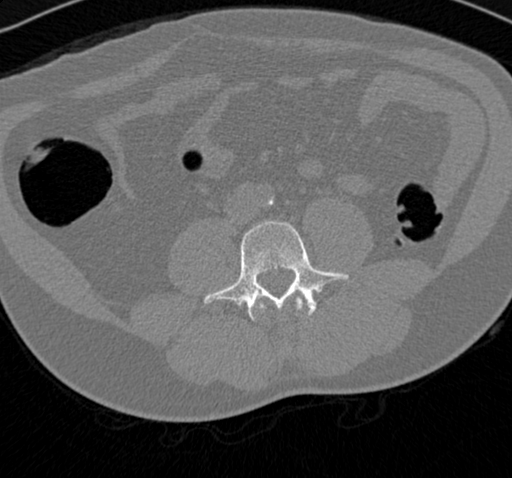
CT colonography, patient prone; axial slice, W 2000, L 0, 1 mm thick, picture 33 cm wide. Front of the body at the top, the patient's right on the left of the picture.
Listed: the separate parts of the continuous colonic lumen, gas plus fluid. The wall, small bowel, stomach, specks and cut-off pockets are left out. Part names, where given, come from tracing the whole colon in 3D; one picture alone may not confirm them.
Positions are pixels; a box gives two corners and an outline is an SVG path.
Level: about 2 cm above the top of the iliac crests. Colon lumen: 3 pieces.
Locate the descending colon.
On the patient's left, outline M410 185L418 186L421 191L428 193L435 207L434 214L441 215L432 233L419 240L412 239L403 231V228L410 229L414 226L412 221L408 218L403 220L398 218V215L406 210L403 203L398 204L399 196Z, 1.8 cm wide, filled with gas.
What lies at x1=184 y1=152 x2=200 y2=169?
Transverse colon, 1.1 cm wide, gas-filled, no fluid.
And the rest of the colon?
Ascending colon, on the patient's right, x1=20 y1=139 x2=111 y2=225, 4.3 cm wide, no fluid.
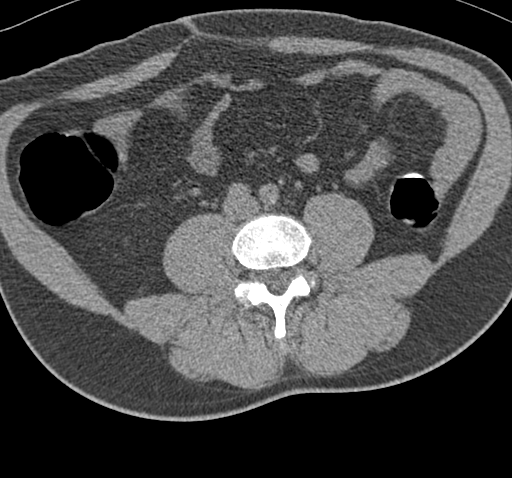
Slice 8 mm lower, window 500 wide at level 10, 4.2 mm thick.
The open lumen of the colon shows in 3 places.
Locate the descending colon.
On the patient's left, x1=392 y1=174 x2=436 y2=224, 2.3 cm wide, fluid fills about 5%, contrast-tagged, about 460 HU, up to 4 mm deep, fluid at x1=404 y1=174 x2=421 y2=179.
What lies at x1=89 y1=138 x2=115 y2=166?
Cecum near the ascending colon, 0.8 cm wide, gas only.
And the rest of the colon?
Ascending colon, on the patient's right, x1=21 y1=135 x2=111 y2=221, 4.6 cm wide, gas only.
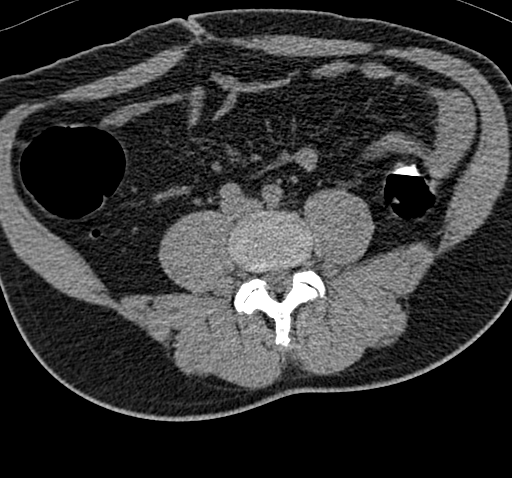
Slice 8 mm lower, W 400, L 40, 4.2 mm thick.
Colon lumen: 2 pieces.
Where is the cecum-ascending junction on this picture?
On the patient's right, x1=22 y1=129 x2=123 y2=216, 4.2 cm wide, filled with gas.
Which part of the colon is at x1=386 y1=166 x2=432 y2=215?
Descending colon, 1.9 cm wide, 15% of it is fluid, contrast-tagged, about 590 HU, up to 8 mm deep, fluid at x1=392 y1=166 x2=418 y2=177.